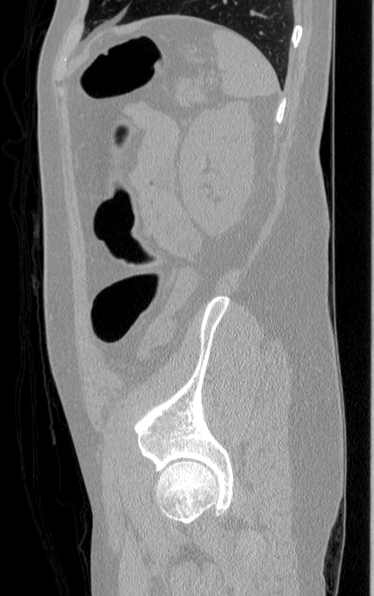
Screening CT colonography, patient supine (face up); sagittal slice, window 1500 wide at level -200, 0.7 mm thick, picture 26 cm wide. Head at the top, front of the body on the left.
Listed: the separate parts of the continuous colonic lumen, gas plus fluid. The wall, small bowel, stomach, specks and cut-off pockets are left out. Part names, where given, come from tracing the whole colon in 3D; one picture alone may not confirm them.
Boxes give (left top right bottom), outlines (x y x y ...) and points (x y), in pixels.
The plane lies 8 cm left of the midline. Colon lumen: 3 pieces.
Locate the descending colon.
Descending colon near the sigmoid colon, outline (139 275 153 275 156 278 150 302 122 336 111 341 102 339 93 325 94 300 112 284), 3.1 cm wide, gas only; outline (118 191 127 194 133 216 129 236 136 241 146 257 139 262 129 261 113 254 106 242 99 238 95 231 95 216 98 208 103 202 112 199), 2.6 cm wide, gas-filled, no fluid.
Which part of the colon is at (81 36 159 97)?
Splenic flexure running into the transverse colon, 3.2 cm wide, no fluid.